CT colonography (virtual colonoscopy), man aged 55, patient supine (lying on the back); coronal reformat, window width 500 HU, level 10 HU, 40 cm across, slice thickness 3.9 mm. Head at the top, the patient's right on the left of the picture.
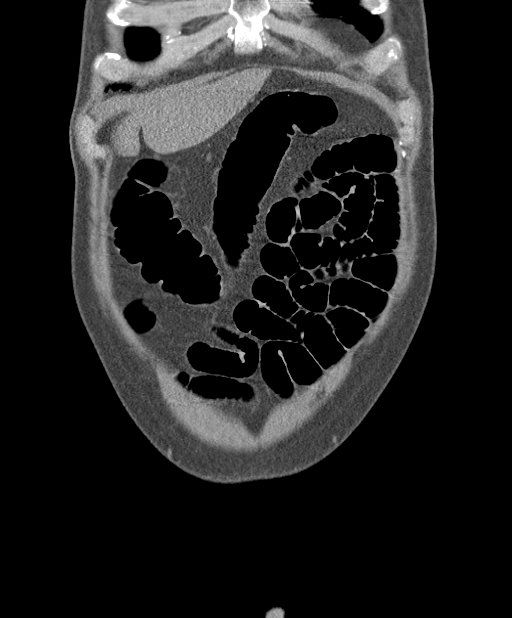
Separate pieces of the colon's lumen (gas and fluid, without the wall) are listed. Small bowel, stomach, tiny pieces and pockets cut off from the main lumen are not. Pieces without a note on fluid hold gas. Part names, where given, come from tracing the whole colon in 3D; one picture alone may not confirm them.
Boxes give (left top right bottom), outlines (x y x y ...) and points (x y), in pixels.
Colon lumen: 4 pieces.
1. Transverse colon, on the patient's right: outline (127 180 147 189 137 192 138 198 155 192 166 198 171 211 166 219 179 223 174 234 187 231 200 247 197 258 207 256 216 270 213 276 219 276 214 298 185 300 179 292 165 289 162 277 146 278 142 271 144 263 130 261 121 252 116 243 120 226 115 222 114 210); 4.1 cm wide.
2. Cecum, on the patient's right: (128 307 152 328); 1.2 cm wide.
3. Transverse colon, on the patient's right: (133 161 163 184); 1.6 cm wide.
4. Transverse colon, near the midline: outline (281 93 288 98 290 94 327 98 336 115 331 122 320 121 313 131 305 131 291 122 292 133 283 132 287 145 269 184 254 204 257 212 252 214 250 229 242 232 246 246 229 254 216 229 215 206 223 163 245 119 265 99); 4.0 cm wide.